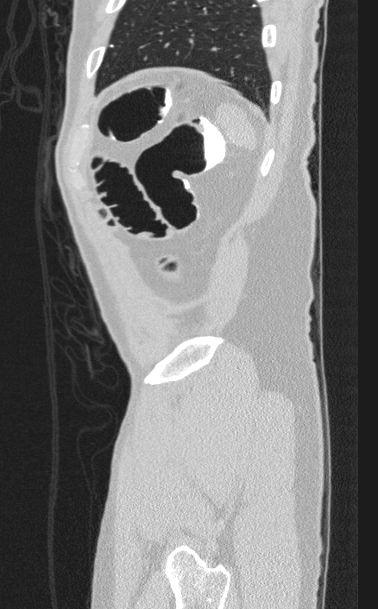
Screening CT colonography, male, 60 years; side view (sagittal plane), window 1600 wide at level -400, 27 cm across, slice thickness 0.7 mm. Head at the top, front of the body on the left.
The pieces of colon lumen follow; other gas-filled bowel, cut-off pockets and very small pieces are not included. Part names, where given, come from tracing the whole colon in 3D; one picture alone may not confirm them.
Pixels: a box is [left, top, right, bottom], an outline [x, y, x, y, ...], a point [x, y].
Position: supine (face up), as the fluid layers on the posterior side.
The plane lies 12 cm left of the midline. 2 separate pieces of colon lumen.
1. Left colic (splenic) flexure running into the transverse colon: outline [153, 88, 161, 88, 168, 92, 171, 100, 164, 115, 157, 113, 160, 118, 154, 125, 128, 140, 117, 139, 109, 127, 107, 134, 101, 131, 98, 124, 101, 113, 111, 102, 140, 89, 146, 89, 152, 95]; 2.9 cm wide; fluid fills about 5%, contrast-tagged, about 840 HU, up to 10 mm deep, fluid at [158, 92, 171, 114].
2. Descending colon: outline [182, 125, 192, 127, 199, 134, 219, 132, 224, 141, 224, 155, 206, 170, 187, 173, 175, 169, 170, 173, 182, 182, 195, 207, 194, 219, 183, 227, 176, 227, 148, 195, 138, 179, 136, 164, 145, 150]; 3.0 cm wide; fluid fills about 15%, contrast-tagged, about 1220 HU, up to 18 mm deep, fluid at [200, 132, 224, 170].